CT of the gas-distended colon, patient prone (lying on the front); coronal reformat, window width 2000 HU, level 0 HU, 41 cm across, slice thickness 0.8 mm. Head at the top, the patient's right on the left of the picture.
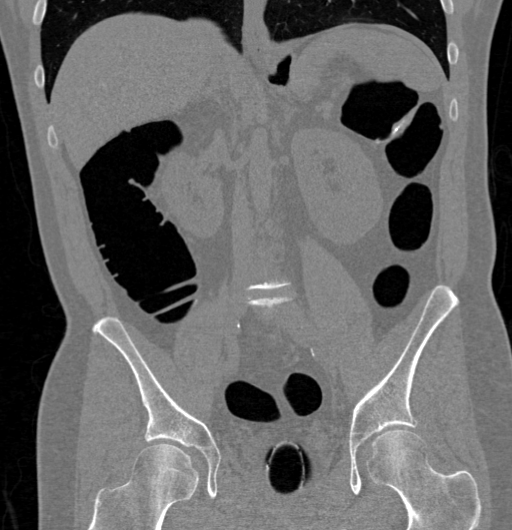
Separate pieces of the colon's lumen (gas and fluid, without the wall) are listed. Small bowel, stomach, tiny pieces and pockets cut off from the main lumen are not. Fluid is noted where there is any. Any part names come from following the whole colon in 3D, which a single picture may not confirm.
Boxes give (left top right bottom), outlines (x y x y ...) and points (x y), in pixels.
Colon lumen: 10 pieces.
1. Right colic (hepatic) flexure running into the ascending colon, on the patient's right: outline (162 121 176 126 180 142 165 153 155 153 158 164 149 184 144 186 132 177 127 183 142 191 141 201 148 200 161 215 159 226 167 222 173 225 195 268 192 276 159 292 186 285 195 285 195 290 148 312 140 305 141 300 130 296 115 279 119 273 112 273 106 264 110 260 103 258 100 249 106 245 97 245 80 173 100 148 122 132); 5.4 cm wide.
2. Cecum-ascending junction, on the patient's right: outline (189 301 191 302 184 314 177 319 172 321 161 321 156 316); 0.9 cm wide.
3. Sigmoid colon, near the midline: (225 381 278 421); 2.7 cm wide.
4. Rectum, near the midline: (270 447 301 491); 2.4 cm wide; gas-filled; some tagged residue lies along the wall.
5. Rectosigmoid region: (285 373 321 414); 2.6 cm wide.
6. Rectum: (302 451 308 477); 0.3 cm wide.
7. Descending colon near the left colic (splenic) flexure, on the patient's left: (341 82 417 139); 4.1 cm wide; gas, with bright residue at its wall.
8. Junction of the sigmoid and descending colon, on the patient's left: (373 265 408 305); 2.5 cm wide.
9. Descending colon, on the patient's left: outline (425 103 430 103 435 108 439 118 438 128 442 132 441 137 435 152 423 169 407 177 393 168 386 153 386 146 404 134 420 106); 3.1 cm wide.
10. Descending colon, on the patient's left: (389 183 431 249); 3.3 cm wide.